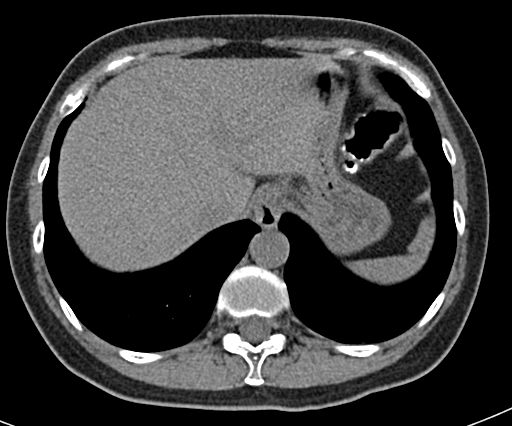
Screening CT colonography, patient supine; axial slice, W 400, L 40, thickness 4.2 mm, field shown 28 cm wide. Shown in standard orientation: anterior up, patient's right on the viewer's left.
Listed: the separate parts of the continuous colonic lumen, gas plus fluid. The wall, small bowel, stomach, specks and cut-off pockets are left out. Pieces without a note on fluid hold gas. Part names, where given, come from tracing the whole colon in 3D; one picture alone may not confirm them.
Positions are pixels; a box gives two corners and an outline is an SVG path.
Height: about 16 cm above the iliac crests. One piece of colon lumen.
1. Splenic flexure, on the patient's left: outline M373 115L388 116L393 121L396 128L386 129L387 137L379 146H365V156L356 155L350 149V145L357 135V127L363 120L366 121Z; 1.5 cm wide.